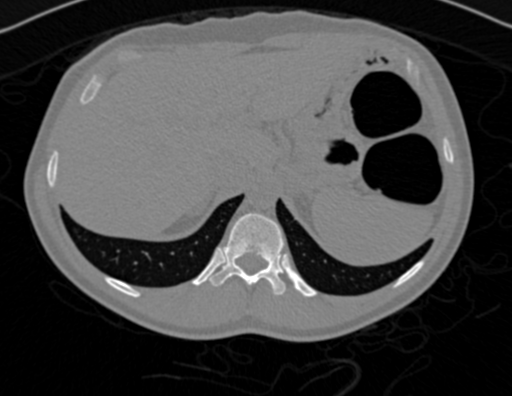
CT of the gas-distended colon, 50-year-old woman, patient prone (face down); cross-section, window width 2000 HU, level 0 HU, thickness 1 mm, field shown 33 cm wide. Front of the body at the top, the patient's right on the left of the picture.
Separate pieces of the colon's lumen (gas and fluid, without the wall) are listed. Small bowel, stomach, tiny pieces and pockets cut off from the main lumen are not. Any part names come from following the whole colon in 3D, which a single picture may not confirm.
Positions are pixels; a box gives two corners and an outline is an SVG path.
Height: about 15 cm above the top of the iliac crests. Colon lumen: 2 pieces.
1. Transverse colon near the splenic flexure, on the patient's left: x1=351 y1=72 x2=420 y2=137; 3.9 cm wide; gas-filled, no fluid.
2. Descending colon near the splenic flexure, on the patient's left: x1=363 y1=134 x2=441 y2=203; 4.1 cm wide; gas-filled, no fluid.